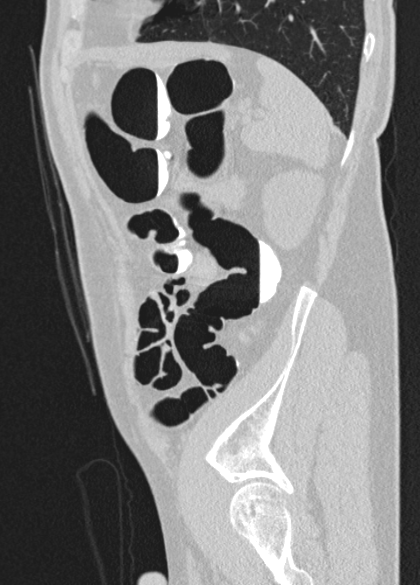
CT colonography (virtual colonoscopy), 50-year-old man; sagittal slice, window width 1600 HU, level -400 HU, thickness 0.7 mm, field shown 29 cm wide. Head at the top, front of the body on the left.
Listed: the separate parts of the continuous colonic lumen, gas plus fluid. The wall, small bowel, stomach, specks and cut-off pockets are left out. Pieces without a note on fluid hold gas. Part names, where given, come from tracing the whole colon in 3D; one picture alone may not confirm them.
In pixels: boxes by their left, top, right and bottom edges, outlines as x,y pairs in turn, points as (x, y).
Patient supine (face up): fluid settles along the posterior wall.
The plane lies 10 cm left of the midline. 6 separate pieces of colon lumen.
1. Transverse colon: outline (91,114,126,140,133,153,142,148,169,153,167,180,158,195,144,201,126,201,107,185,94,165,86,140,86,120); 3.4 cm wide; about 10% fluid, contrast-tagged, about 900 HU, up to 10 mm deep, fluid at (l=155, t=151, r=169, b=194).
2. Transverse colon: (l=112, t=68, r=169, b=139); 3.9 cm wide; 20% of it is fluid, contrast-tagged, about 930 HU, up to 10 mm deep, fluid at (l=155, t=77, r=169, b=138).
3. Sigmoid colon: outline (193,388,201,388,207,398,195,410,189,412,187,418,182,422,167,425,153,414,155,406,164,399,180,399,184,392); 1.8 cm wide.
4. Left colic (splenic) flexure: (l=167, t=60, r=235, b=113); 3.5 cm wide; almost all gas.
5. Descending colon near the sigmoid colon: outline (185,194,198,196,199,205,210,211,211,221,220,218,239,225,256,241,269,246,280,267,270,297,258,300,250,313,240,317,220,315,218,329,207,326,214,339,201,347,208,349,217,344,227,357,233,358,236,369,221,391,217,389,223,387,222,383,204,384,187,366,175,343,175,329,181,316,188,316,188,309,195,308,200,293,230,274,246,274,247,270,238,265,224,268,206,245,195,240,189,224,192,211,182,199); 2.8 cm wide; 10% of it is fluid, contrast-tagged, about 970 HU, up to 16 mm deep, fluid at (l=257, t=241, r=280, b=301).
6. Descending colon near the left colic (splenic) flexure: (l=186, t=111, r=223, b=175); 2.3 cm wide.